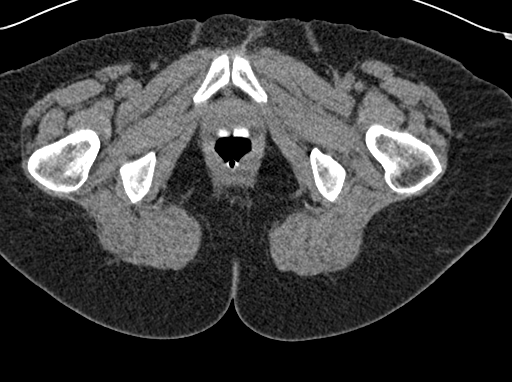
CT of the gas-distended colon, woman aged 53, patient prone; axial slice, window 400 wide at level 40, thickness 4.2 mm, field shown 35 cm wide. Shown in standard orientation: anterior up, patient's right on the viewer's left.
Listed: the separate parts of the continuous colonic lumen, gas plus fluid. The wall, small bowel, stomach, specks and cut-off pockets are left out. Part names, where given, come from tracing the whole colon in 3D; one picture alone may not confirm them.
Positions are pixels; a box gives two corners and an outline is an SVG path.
Height: about 18 cm below the iliac crests. Colon lumen: one piece.
1. Rectum: x1=216 y1=139 x2=248 y2=160; 1.1 cm wide; gas only.